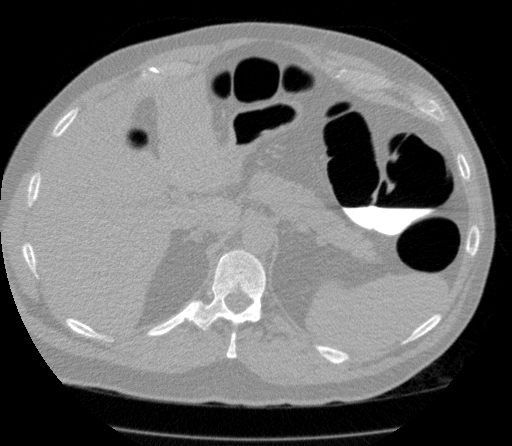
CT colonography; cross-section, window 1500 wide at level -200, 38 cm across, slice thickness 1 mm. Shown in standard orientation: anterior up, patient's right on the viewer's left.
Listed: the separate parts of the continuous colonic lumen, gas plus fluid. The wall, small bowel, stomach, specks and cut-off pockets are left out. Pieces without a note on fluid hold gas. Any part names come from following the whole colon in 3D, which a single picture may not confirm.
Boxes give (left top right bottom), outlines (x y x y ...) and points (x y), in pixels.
The fluid lies against the posterior wall of the bowel, so the patient is supine (face up).
The slice lies about 16 cm above the top of the iliac crests. The open lumen of the colon shows in 7 places.
Hepatic flexure, on the patient's right, at (132 132 145 142): 0.6 cm wide. Transverse colon, near the midline, at (214 74 229 96): 1.1 cm wide. Transverse colon, near the midline, at (234 58 278 101): 3.0 cm wide. Transverse colon, on the patient's left, at (284 67 310 90): 1.5 cm wide. Transverse colon, on the patient's left, at outline (352 112 362 118 367 128 378 171 376 186 365 202 367 206 377 205 383 182 386 195 396 187 388 175 387 164 395 163 400 156 401 144 392 151 390 143 398 135 403 135 401 144 413 135 436 151 443 160 445 177 451 179 447 198 396 234 356 223 338 200 330 180 328 163 334 156 327 152 325 128): 3.8 cm wide, 20% of it is fluid, contrast-tagged, about 1140 HU, up to 23 mm deep, fluid at (344 204 431 234). Transverse colon, on the patient's left, at (328 103 347 115): 0.6 cm wide. Descending colon, on the patient's left, at (397 218 459 271): 3.8 cm wide.